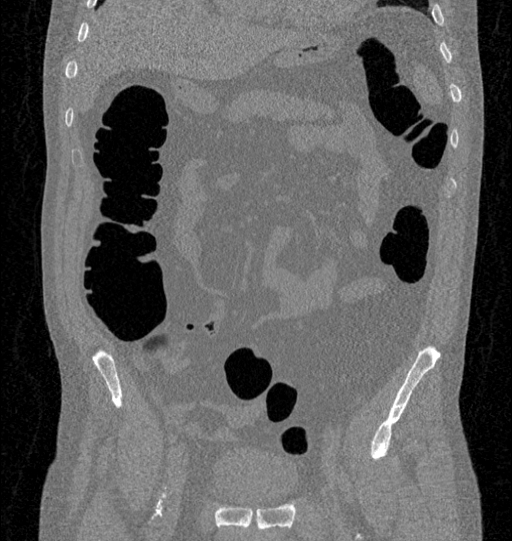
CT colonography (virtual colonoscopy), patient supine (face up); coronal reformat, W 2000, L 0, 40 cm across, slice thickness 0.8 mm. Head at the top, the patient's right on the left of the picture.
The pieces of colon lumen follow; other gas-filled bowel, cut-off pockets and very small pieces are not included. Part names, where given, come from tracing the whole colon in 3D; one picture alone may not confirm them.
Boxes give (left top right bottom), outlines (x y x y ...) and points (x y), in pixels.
9 separate pieces of colon lumen.
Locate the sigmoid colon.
Sigmoid colon near the rectum, near the midline, (225 348 271 399), 3.1 cm wide, filled with gas; near the midline, (266 383 296 421), 2.2 cm wide, gas only; near the midline, (282 427 306 453), 1.7 cm wide, gas-filled, no fluid.
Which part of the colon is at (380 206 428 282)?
Descending colon, 3.0 cm wide, gas only.
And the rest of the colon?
Ascending colon near the cecum, on the patient's right, (84 222 165 340), 5.5 cm wide, filled with gas.
Right colic (hepatic) flexure running into the ascending colon, on the patient's right, (94 86 167 225), 4.3 cm wide, no fluid.
Descending colon running into the left colic (splenic) flexure, on the patient's left, outline (368 39 383 45 393 56 393 69 398 78 390 86 404 86 418 103 416 116 422 117 400 134 394 134 386 128 377 119 370 105 364 59 357 52), 3.2 cm wide, gas-filled, no fluid.
Descending colon, on the patient's left, (406 120 430 140), 0.6 cm wide, gas-filled, no fluid.
Descending colon, on the patient's left, (412 123 446 167), 2.2 cm wide, gas-filled, no fluid.